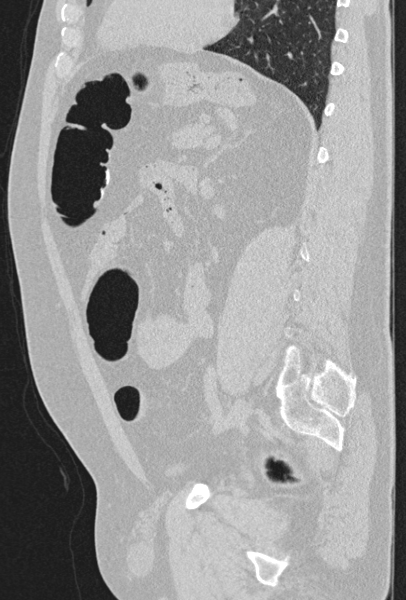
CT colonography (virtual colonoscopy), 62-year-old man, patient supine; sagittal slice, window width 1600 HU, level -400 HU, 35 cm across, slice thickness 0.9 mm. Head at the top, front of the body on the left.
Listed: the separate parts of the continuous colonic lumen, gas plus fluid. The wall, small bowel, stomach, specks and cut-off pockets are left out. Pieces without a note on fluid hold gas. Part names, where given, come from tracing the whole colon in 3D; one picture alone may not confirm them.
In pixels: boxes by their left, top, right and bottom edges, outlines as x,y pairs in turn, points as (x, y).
The plane lies 5 cm left of the midline. The open lumen of the colon shows in 5 places.
1. Transverse colon: outline (112,74,120,75,127,86,124,101,130,108,129,118,117,129,101,123,100,127,112,140,111,146,104,149,107,160,98,164,105,168,104,185,92,202,94,211,79,224,68,224,63,219,68,217,57,210,60,207,52,196,58,138,65,127,87,129,67,121,67,115,78,103,76,96,86,83,100,82); 4.3 cm wide; gas, with bright residue at its wall.
2. Sigmoid colon: (l=87, t=269, r=137, b=360); 4.0 cm wide.
3. Sigmoid colon: (l=115, t=387, r=138, b=419); 2.0 cm wide.
4. Transverse colon near the splenic flexure: (l=134, t=75, r=145, b=88); 0.7 cm wide.
5. Upper rectum or lowest sigmoid colon: outline (271,459,274,462,281,462,288,470,286,474,290,478,287,478,287,475,285,473,282,475,283,480,273,478,271,475,269,475,268,472,270,471,270,469,268,467,268,463); 1.3 cm wide.